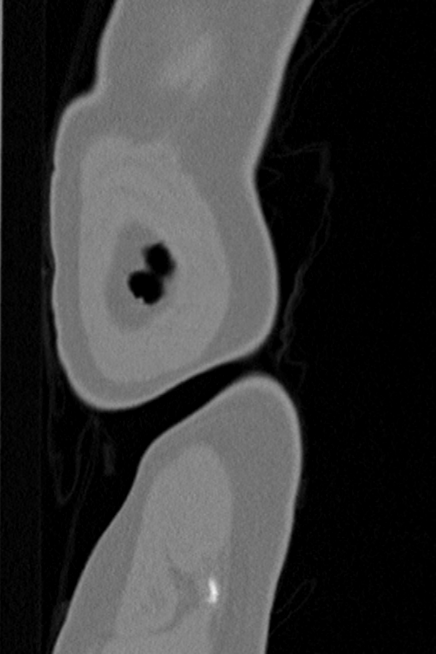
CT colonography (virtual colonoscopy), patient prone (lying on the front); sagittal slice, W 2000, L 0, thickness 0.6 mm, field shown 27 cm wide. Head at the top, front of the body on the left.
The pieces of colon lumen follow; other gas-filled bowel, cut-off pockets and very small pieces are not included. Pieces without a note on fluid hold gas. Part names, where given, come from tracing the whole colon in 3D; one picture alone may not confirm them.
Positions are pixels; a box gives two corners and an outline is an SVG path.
The plane lies 16 cm left of the midline. Colon lumen: one piece.
1. Loop of colon: outline M157 245L166 251L169 265L171 266L167 273L159 279L161 284L159 296L154 301L147 302L143 296H136L134 294L130 286V281L131 277L137 272H144L146 274L151 270L147 262V253Z; 1.5 cm wide.